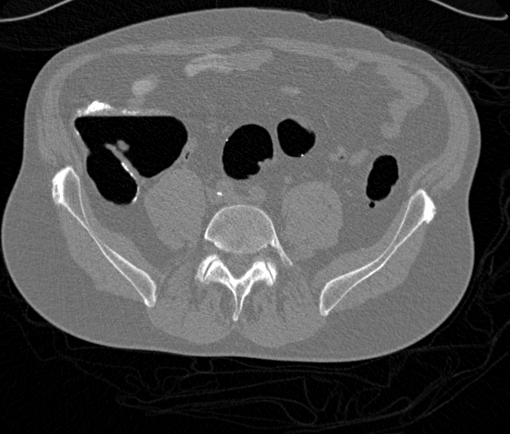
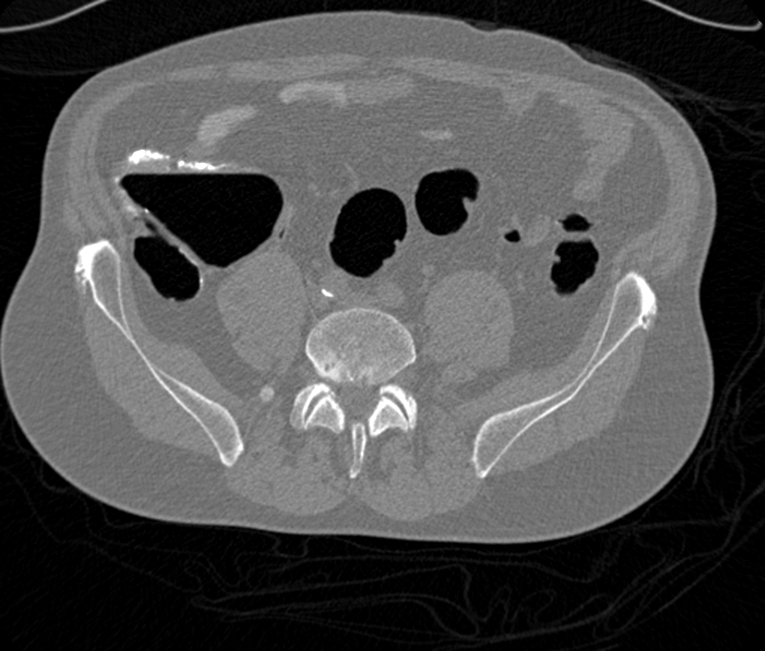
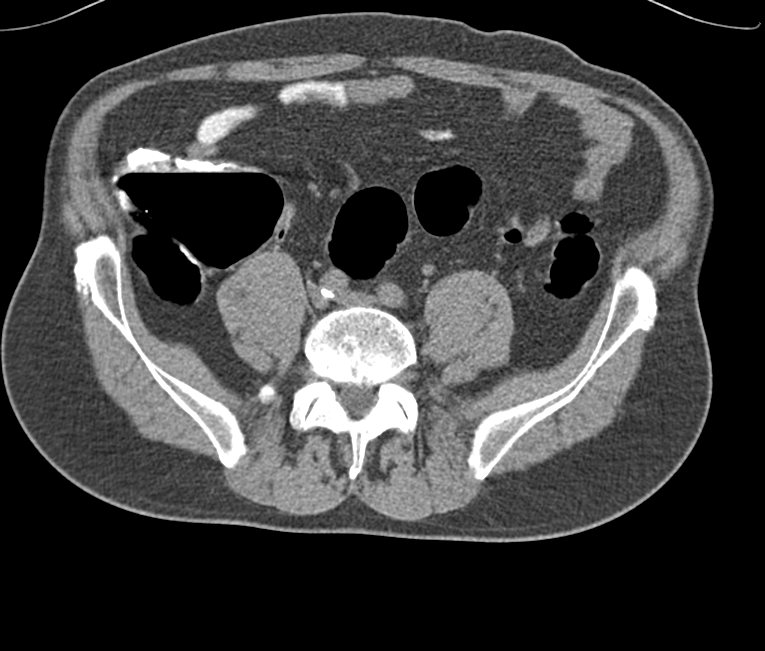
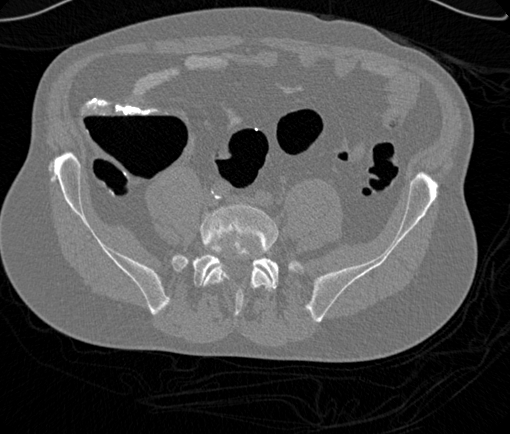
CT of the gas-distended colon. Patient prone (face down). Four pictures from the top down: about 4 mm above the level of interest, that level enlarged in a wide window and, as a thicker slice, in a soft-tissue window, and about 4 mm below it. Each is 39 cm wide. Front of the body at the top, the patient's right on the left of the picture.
Height: about 3 cm below the iliac crests.
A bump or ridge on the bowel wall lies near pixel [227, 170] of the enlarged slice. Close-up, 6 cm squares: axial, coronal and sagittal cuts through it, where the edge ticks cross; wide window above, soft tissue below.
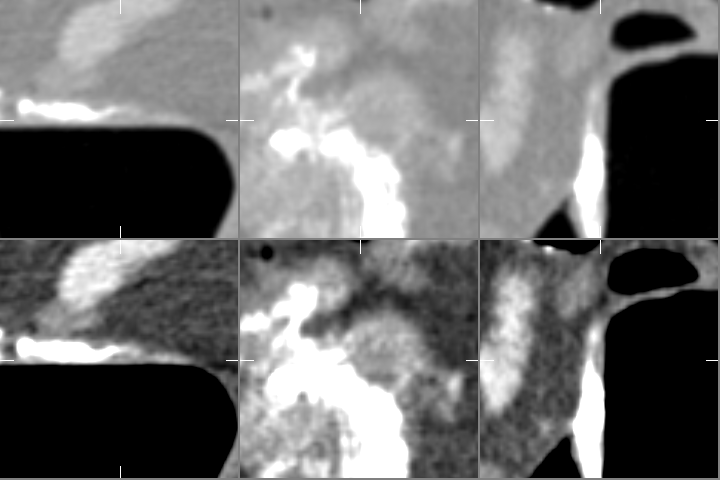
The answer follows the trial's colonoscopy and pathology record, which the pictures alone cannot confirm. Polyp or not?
No polyp was recorded on CT colonography or optical colonoscopy, so a look-alike is likely.